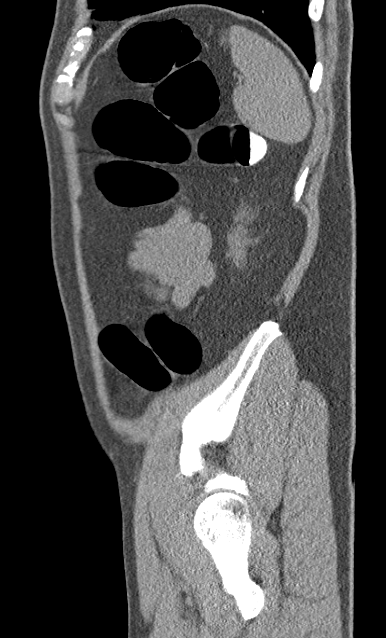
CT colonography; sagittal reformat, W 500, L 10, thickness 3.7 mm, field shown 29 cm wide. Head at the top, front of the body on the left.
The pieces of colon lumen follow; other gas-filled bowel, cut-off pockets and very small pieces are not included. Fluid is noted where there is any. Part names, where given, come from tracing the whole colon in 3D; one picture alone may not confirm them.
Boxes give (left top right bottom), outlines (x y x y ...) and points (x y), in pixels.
Patient supine (face up): fluid settles along the back wall.
The plane lies 11 cm left of the midline. 9 separate pieces of colon lumen.
Loop of colon at (95 100 187 161): 4.0 cm wide. Loop of colon at (98 163 173 205): 3.1 cm wide. Loop of colon at outline (112 325 119 325 127 330 152 353 168 376 163 385 157 388 143 386 105 355 100 339 102 333): 2.5 cm wide. Loop of colon at (119 20 179 81): 3.7 cm wide. Loop of colon at (147 317 199 372): 2.8 cm wide. Loop of colon at (155 63 218 126): 3.8 cm wide. Loop of colon at outline (186 28 190 31 191 36 198 43 199 49 198 52 191 59 187 62 178 65): 1.2 cm wide. Loop of colon at (200 128 230 161): 1.9 cm wide. Loop of colon at (234 127 266 164): 2.1 cm wide, about 55% fluid, tagged (380 HU), up to 15 mm deep, fluid at (247 131 266 163).